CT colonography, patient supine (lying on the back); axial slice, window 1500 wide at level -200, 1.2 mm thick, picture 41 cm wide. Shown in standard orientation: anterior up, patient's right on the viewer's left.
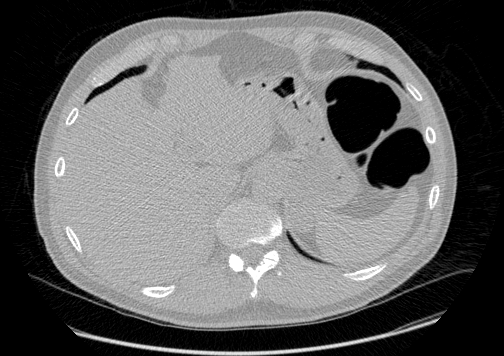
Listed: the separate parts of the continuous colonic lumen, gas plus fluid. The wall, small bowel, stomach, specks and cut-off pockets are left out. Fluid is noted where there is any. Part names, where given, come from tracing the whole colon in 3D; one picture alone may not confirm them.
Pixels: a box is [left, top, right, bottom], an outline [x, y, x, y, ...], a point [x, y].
Level: about 18 cm above the iliac crests. Colon lumen: 2 pieces.
1. Loop of colon, on the patient's left: [326, 76, 399, 152]; 4.5 cm wide.
2. Loop of colon, on the patient's left: [367, 128, 429, 187]; 3.7 cm wide.
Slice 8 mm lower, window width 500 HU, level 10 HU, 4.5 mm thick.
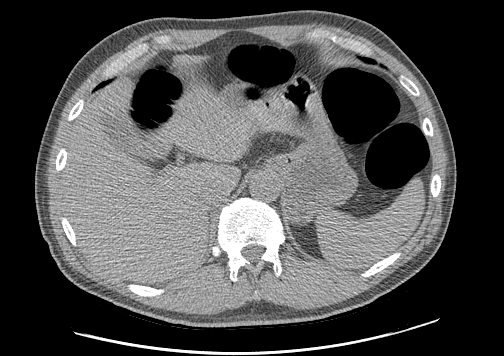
4 separate pieces of colon lumen.
1. Loop of colon, on the patient's right: [135, 71, 179, 118]; 1.9 cm wide.
2. Loop of colon, near the midline: [231, 47, 292, 82]; 2.3 cm wide.
3. Loop of colon, on the patient's left: [323, 69, 398, 141]; 4.9 cm wide.
4. Loop of colon, on the patient's left: [366, 125, 427, 187]; 4.0 cm wide.
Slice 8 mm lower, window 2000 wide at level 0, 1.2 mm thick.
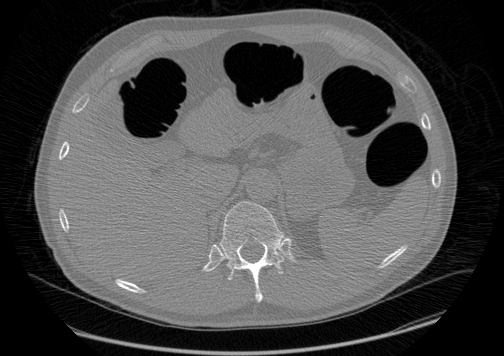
4 separate pieces of colon lumen.
1. Loop of colon, on the patient's right: [120, 58, 185, 136]; 3.8 cm wide.
2. Loop of colon, near the midline: [224, 42, 302, 106]; 4.1 cm wide.
3. Loop of colon, on the patient's left: [322, 66, 394, 135]; 4.7 cm wide.
4. Loop of colon, on the patient's left: [366, 123, 426, 185]; 4.1 cm wide.